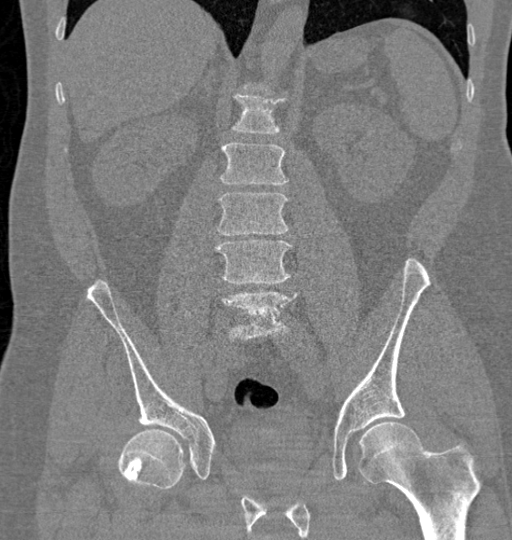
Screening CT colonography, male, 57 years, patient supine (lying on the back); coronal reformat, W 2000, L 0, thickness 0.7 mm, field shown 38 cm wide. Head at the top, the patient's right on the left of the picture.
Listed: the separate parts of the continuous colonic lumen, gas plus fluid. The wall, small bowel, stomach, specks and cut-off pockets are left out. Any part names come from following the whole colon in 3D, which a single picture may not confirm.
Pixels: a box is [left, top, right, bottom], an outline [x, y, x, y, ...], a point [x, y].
The open lumen of the colon shows in one place.
1. Loop of colon, near the midline: outline [246, 379, 250, 379, 262, 386, 267, 386, 273, 389, 277, 394, 277, 400, 271, 405, 264, 404, 257, 406, 252, 403, 250, 398, 252, 392, 248, 390, 244, 394, 241, 403, 239, 403, 235, 396, 236, 388, 242, 380]; 1.4 cm wide; no fluid.